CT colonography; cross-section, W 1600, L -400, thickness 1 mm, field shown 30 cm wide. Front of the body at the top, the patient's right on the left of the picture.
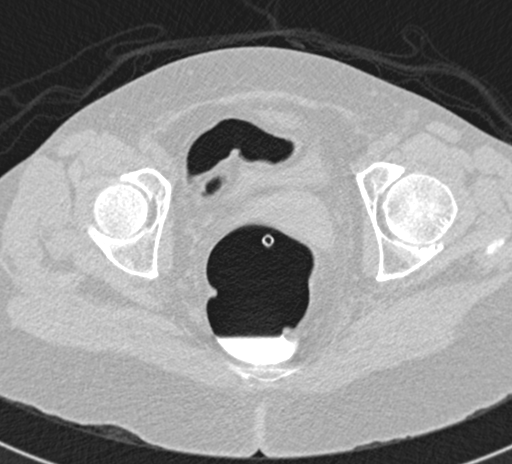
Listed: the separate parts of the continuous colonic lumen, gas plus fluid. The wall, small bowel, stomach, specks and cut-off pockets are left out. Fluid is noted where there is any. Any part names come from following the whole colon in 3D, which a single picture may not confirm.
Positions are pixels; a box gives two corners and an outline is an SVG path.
The fluid lies against the posterior wall of the bowel, so the patient is supine.
Level: about 12 cm below the top of the iliac crests. Colon lumen: one piece.
1. Rectum, near the midline: x1=207 y1=226 x2=312 y2=372; 5.0 cm wide; fluid fills about 15%, tagged bright, near 810 HU, up to 23 mm deep, fluid at x1=217 y1=334 x2=282 y2=372.